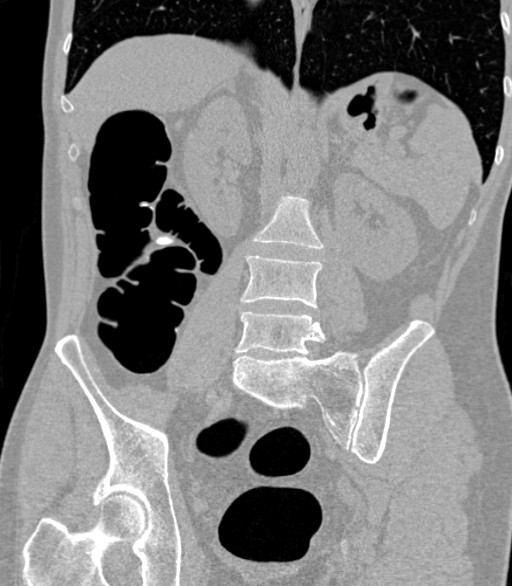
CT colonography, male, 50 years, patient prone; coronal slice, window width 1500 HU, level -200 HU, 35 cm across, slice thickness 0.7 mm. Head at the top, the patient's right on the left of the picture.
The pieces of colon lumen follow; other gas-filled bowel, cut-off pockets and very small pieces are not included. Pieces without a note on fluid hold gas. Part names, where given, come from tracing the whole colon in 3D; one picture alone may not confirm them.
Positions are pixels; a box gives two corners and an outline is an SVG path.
5 separate pieces of colon lumen.
| Part | Side | Place | Width |
| --- | --- | --- | --- |
| transverse colon running into the hepatic flexure | on the patient's right | x1=88 y1=111 x2=170 y2=276 | 4.5 cm |
| ascending colon | on the patient's right | outline M168 247L184 248L193 257L192 268L173 269L180 274H192L195 288L186 304L169 301L182 310L183 316L173 328L175 337L168 357L153 371L136 372L123 365L102 341L99 324L114 329L119 324L116 319L99 314V298L109 288L124 294L117 283L121 280L138 285L140 282L130 279L128 274L148 264L155 251Z | 4.0 cm |
| sigmoid colon | on the patient's right | x1=197 y1=419 x2=244 y2=455 | 2.2 cm |
| rectum | near the midline | x1=219 y1=487 x2=321 y2=560 | 5.0 cm |
| upper rectum or lowest sigmoid colon | near the midline | x1=250 y1=428 x2=309 y2=475 | 3.1 cm |